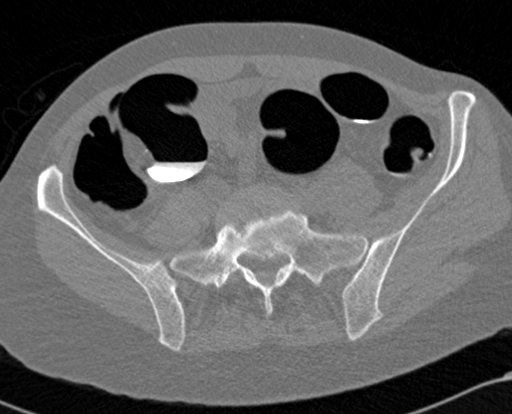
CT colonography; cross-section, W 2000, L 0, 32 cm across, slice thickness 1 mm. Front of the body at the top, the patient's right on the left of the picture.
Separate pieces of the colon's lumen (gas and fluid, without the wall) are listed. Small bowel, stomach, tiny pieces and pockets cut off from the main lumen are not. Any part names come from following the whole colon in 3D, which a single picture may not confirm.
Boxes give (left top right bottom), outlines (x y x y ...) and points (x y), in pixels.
Position: supine, as the fluid layers on the back side.
Height: about 6 cm below the top of the iliac crests. The open lumen of the colon shows in 5 places.
Ascending colon near the cecum, on the patient's right, at outline (97 117 105 118 112 134 117 131 124 161 145 187 145 196 133 207 115 208 101 199 93 200 75 182 74 168 79 147 85 135 95 135 90 124): 3.2 cm wide, gas-filled, no fluid. Cecum, on the patient's right, at outline (162 74 181 76 194 83 196 89 191 100 168 101 164 106 176 115 193 118 206 144 202 167 185 179 169 182 155 180 153 153 124 126 119 104 110 107 118 94 123 95 140 80): 3.3 cm wide, about 15% fluid, tagged bright, near 1520 HU, up to 15 mm deep, fluid at (154 159 205 182). Sigmoid colon, on the patient's left, at (260 90 338 172): 3.2 cm wide, no fluid. Sigmoid colon, on the patient's left, at (321 73 387 119): 2.8 cm wide, gas-filled; some tagged residue lies along the wall. Sigmoid colon near the descending colon, on the patient's left, at outline (407 116 418 118 427 127 433 146 423 158 424 149 420 146 412 146 409 150 412 161 410 168 405 171 393 171 388 169 385 163 385 150 391 145 391 129 394 123): 1.9 cm wide, filled with gas.
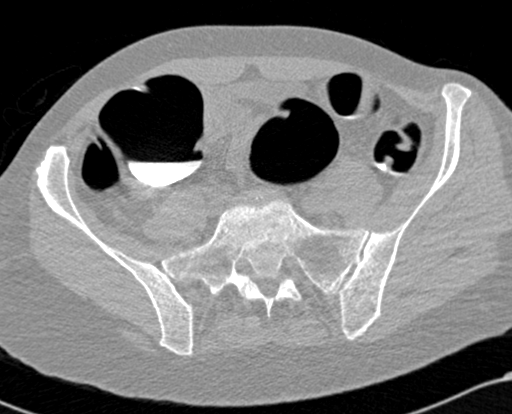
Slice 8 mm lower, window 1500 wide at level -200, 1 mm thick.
Colon lumen: 6 pieces.
Ascending colon near the cecum, on the patient's right, at (82 139 118 188): 2.2 cm wide, gas only. Cecum, on the patient's right, at (99 75 202 186): 4.8 cm wide, about 15% fluid, tagged (1700 HU), up to 18 mm deep, fluid at (129 159 200 186). Sigmoid colon, on the patient's left, at (250 99 338 183): 4.0 cm wide, gas-filled, no fluid. Sigmoid colon, on the patient's left, at (329 73 360 114): 1.9 cm wide, gas only. Sigmoid colon, on the patient's left, at outline (388 131 395 132 399 138 399 141 394 144 394 147 397 150 409 152 413 149 413 146 416 148 415 157 406 170 400 171 394 169 392 166 394 164 394 158 389 154 384 154 382 160 380 161 376 160 375 158 376 145 383 134): 1.1 cm wide, gas, with bright residue at its wall. Junction of the sigmoid and descending colon, on the patient's left, at (404 124 419 144): 0.7 cm wide, gas only.
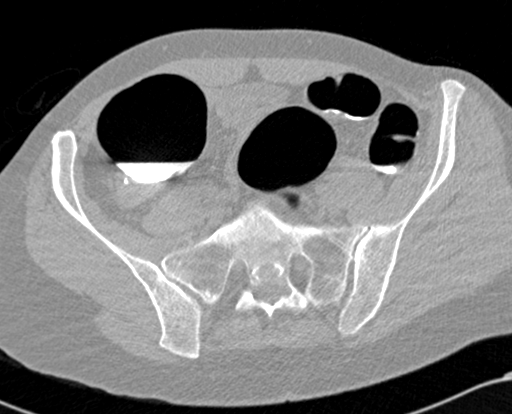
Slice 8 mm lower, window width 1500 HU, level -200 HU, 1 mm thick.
Colon lumen: 4 pieces.
Cecum, on the patient's right, at (97 74 206 182): 6.0 cm wide, fluid fills about 15%, tagged (1700 HU), up to 14 mm deep, fluid at (115 160 193 182). Sigmoid colon, near the midline, at (238 107 335 189): 4.8 cm wide, filled with gas. Sigmoid colon, on the patient's left, at (308 74 379 115): 2.4 cm wide, gas, with bright residue at its wall. Sigmoid colon, on the patient's left, at (370 104 417 163): 1.9 cm wide, gas, with bright residue at its wall.